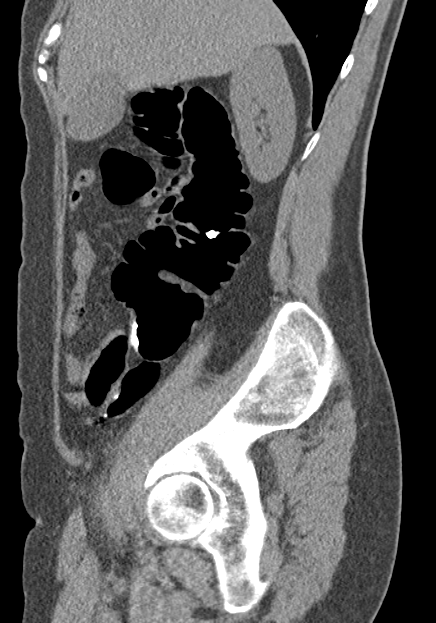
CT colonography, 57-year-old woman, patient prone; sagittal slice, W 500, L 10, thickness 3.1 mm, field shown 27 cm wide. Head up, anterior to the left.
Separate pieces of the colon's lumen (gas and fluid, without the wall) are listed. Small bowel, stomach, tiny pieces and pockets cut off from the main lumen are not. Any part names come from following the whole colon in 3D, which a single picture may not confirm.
Boxes give (left top right bottom), outlines (x y x y ...) and points (x y), in pixels.
The plane lies 7 cm right of the midline. 4 separate pieces of colon lumen.
Transverse colon at (101 151 154 201): 2.2 cm wide, filled with gas. Cecum near the ascending colon at outline (158 228 170 230 173 246 178 249 184 247 181 241 199 246 178 228 208 239 222 233 240 233 248 243 235 261 224 261 231 270 210 291 166 266 157 267 157 279 200 299 201 310 174 350 155 358 140 351 139 313 116 296 113 275 122 264 131 264 125 255 128 244 134 242 146 252 148 248 140 238 148 232 156 235): 3.3 cm wide, gas, with bright residue at its wall. Hepatic flexure at outline (177 88 181 95 174 106 178 118 177 126 171 132 175 136 166 133 159 134 161 138 180 143 180 153 172 155 162 153 139 135 139 130 149 133 150 128 145 124 135 122 135 119 145 118 146 114 136 112 133 101 135 97 143 93 156 95 159 91 175 92): 2.0 cm wide, filled with gas. Hepatic flexure running into the ascending colon at outline (193 88 210 96 225 114 238 170 247 182 237 191 250 197 245 211 231 212 242 217 242 227 231 225 225 231 204 231 193 220 175 215 180 203 186 201 184 189 197 177 194 164 200 158 188 149 183 133 184 107): 3.1 cm wide, gas only.